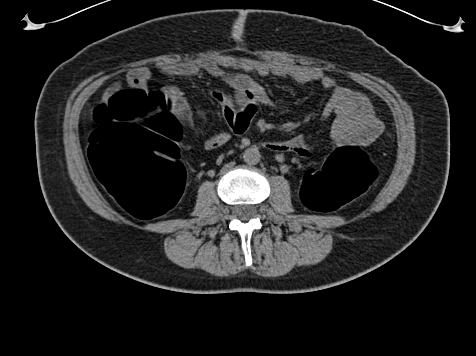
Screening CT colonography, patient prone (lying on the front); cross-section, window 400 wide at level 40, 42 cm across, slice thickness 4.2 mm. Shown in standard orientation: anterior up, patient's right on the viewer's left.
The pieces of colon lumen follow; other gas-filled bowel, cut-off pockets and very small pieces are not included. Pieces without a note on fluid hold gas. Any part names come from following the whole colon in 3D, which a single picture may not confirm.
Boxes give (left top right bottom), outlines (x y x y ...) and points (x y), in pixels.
The slice lies about 4 cm above the top of the iliac crests. Colon lumen: 5 pieces.
1. Ascending colon near the cecum, on the patient's right: (88 124 184 218); 5.3 cm wide.
2. Transverse colon, on the patient's right: (96 107 109 119); 1.0 cm wide.
3. Transverse colon, on the patient's right: (109 91 146 118); 2.2 cm wide.
4. Cecum, on the patient's right: outline (163 114 170 115 178 123 179 136 177 138 172 138 151 126 151 124 158 120); 1.6 cm wide.
5. Descending colon, on the patient's left: outline (344 147 357 148 365 156 375 171 371 181 368 179 363 191 336 208 317 210 309 207 301 196 305 178 315 176 318 172 326 177 323 169 325 163 336 150); 3.8 cm wide.